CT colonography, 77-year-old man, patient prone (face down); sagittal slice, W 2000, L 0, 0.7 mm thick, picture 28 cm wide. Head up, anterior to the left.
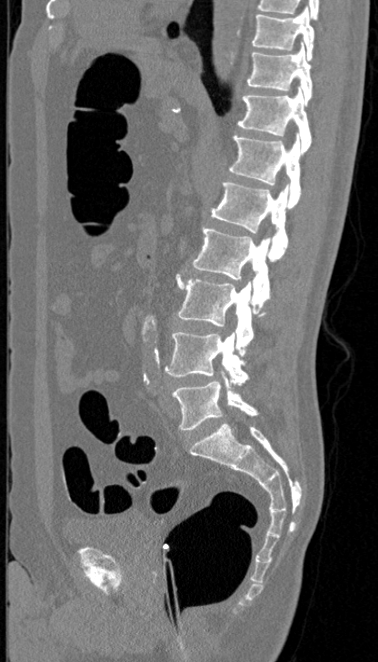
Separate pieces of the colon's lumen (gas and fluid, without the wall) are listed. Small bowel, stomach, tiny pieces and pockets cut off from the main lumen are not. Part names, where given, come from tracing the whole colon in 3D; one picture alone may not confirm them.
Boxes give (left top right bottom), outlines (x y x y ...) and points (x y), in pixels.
The plane lies 1 cm left of the midline. Colon lumen: 8 pieces.
1. Colonic loop: outline (70 447 78 447 87 460 93 482 89 491 92 493 98 492 98 510 95 513 82 509 70 496 63 464 64 454); 1.8 cm wide; gas-filled; some tagged residue lies along the wall.
2. Colonic loop: (67 54 139 234); 4.1 cm wide; no fluid.
3. Colonic loop: outline (88 391 96 391 104 398 107 406 108 421 112 422 116 420 118 430 115 438 111 442 104 442 96 437 82 421 80 401); 2.0 cm wide; filled with gas.
4. Colonic loop: (104 485 131 513); 1.8 cm wide; filled with gas.
5. Colonic loop: (115 437 154 463); 1.7 cm wide; gas only.
6. Colonic loop: (151 487 178 512); 1.6 cm wide; gas only.
7. Colonic loop: (164 492 256 610); 5.8 cm wide; gas, with bright residue at its wall.
8. Colonic loop: (167 567 174 616); 0.3 cm wide; gas only.